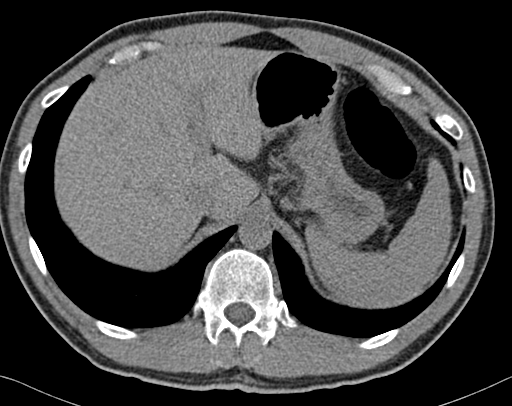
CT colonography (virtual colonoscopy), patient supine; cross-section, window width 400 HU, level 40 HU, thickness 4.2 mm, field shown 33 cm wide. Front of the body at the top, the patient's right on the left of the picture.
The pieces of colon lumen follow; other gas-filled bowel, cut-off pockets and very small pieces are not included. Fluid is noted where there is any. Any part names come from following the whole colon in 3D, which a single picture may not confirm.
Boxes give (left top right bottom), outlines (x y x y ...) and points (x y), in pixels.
Level: about 16 cm above the top of the iliac crests. One piece of colon lumen.
1. Left colic (splenic) flexure, on the patient's left: outline (359 92 371 96 375 108 388 111 399 126 404 140 411 146 412 162 405 172 386 172 381 166 372 164 354 143 347 108 350 97); 3.0 cm wide.